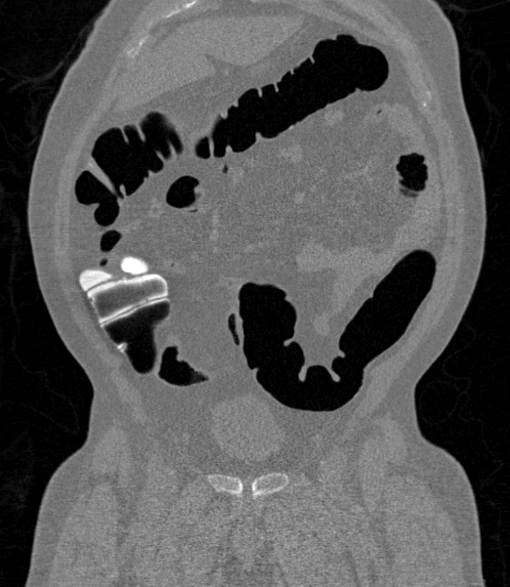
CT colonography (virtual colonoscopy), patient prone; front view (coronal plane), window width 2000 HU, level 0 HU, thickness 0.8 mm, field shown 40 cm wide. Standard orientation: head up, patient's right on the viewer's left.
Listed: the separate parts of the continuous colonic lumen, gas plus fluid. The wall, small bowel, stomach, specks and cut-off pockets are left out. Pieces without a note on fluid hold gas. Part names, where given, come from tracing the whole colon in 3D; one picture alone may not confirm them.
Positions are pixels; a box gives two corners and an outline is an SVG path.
The open lumen of the colon shows in 7 places.
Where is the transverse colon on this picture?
On the patient's right, outline M84 171L89 172L115 196L118 210L112 222L104 225L96 220L95 212L100 205L99 202L86 204L78 200L75 190L76 183Z, 2.0 cm wide; on the patient's right, outline M153 114H158L163 121L160 122L176 135L180 151L167 139L169 153L166 157L159 150L154 151L162 163L161 168L156 171L148 168L147 175L128 195L125 185L120 183L118 190L121 197L92 155L96 141L109 130L118 129L128 144L125 132L128 127L135 130L144 142L146 136L142 125Z, 3.1 cm wide; on the patient's right, x1=196 y1=137 x2=209 y2=158, 0.9 cm wide; across the midline, outline M340 35L350 36L357 44L373 47L384 56L387 74L378 87L368 90L356 86L273 136L256 131L254 141L242 151H234L227 143L222 156L214 154L212 136L216 125L228 117L231 107L239 106V98L245 92L255 89L261 97L262 88L268 85L278 92L277 83L288 72L293 75L308 58L315 63L313 53L317 44L335 41Z, 4.0 cm wide.
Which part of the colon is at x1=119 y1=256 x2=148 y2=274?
Cecum, 1.4 cm wide, filled with fluid, tagged bright, near 1080 HU.
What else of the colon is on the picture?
Cecum, on the patient's right, outline M97 268L107 269L118 278L137 280L156 275L165 281L168 315L150 324L156 357L146 373H137L127 355L110 338L80 283L83 271Z, 4.6 cm wide, part gas, part fluid.
Sigmoid colon, on the patient's left, outline M415 251L429 253L433 258L430 287L399 337L362 368L360 385L351 398L332 410L296 408L276 399L259 382V368L249 366L244 351V321L240 315V291L244 285L281 290L283 299L292 306L293 332L282 344L286 347L294 342L302 351L298 380L306 379L310 367L320 366L334 382H339L341 377L332 365L338 357L346 356L339 345L346 327L393 268Z, 3.9 cm wide.